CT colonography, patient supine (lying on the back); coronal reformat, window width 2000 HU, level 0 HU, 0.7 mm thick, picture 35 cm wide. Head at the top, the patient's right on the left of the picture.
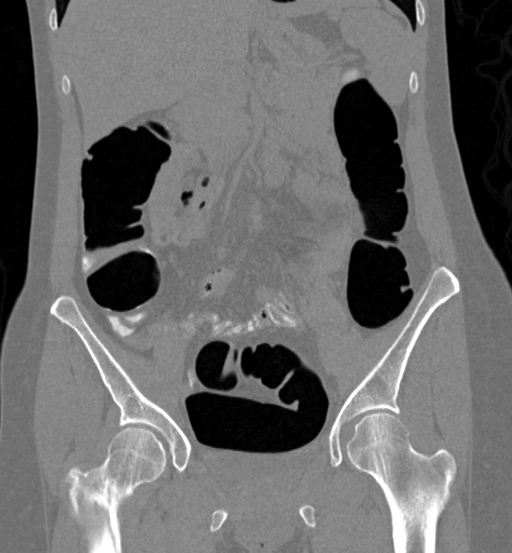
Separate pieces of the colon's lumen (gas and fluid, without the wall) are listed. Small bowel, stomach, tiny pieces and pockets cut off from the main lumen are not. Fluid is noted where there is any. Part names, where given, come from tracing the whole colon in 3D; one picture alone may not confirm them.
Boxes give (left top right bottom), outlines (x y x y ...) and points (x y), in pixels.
7 separate pieces of colon lumen.
1. Ascending colon near the cecum, on the patient's right: (82 127 169 247); 4.4 cm wide.
2. Upper cecum or lowest ascending colon, on the patient's right: (87 251 157 310); 3.4 cm wide.
3. Hepatic flexure, on the patient's right: (150 123 166 137); 0.5 cm wide.
4. Sigmoid colon, across the midline: outline (259 345 285 347 305 370 317 377 327 399 321 428 302 446 282 451 238 450 201 443 186 404 186 399 196 393 298 410 298 398 285 403 279 395 293 376 294 367 274 388 259 376 244 373 244 349 250 347 253 353); 3.5 cm wide.
5. Sigmoid colon, on the patient's right: outline (212 342 222 342 228 346 219 379 223 380 228 376 234 376 236 382 231 388 211 388 205 385 197 375 196 362 198 355 204 346); 1.8 cm wide.
6. Descending colon near the left colic (splenic) flexure, on the patient's left: (334 78 406 240); 4.0 cm wide.
7. Sigmoid-descending junction, on the patient's left: (347 240 412 327); 3.6 cm wide.